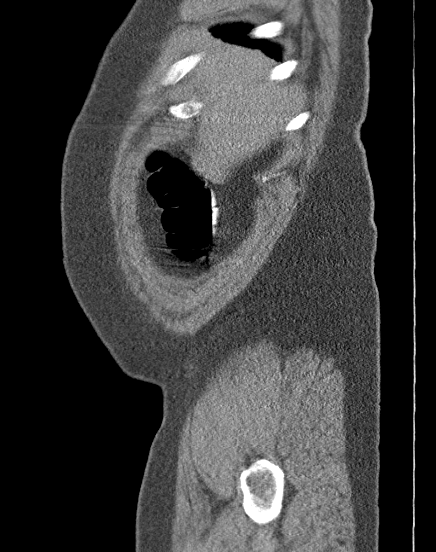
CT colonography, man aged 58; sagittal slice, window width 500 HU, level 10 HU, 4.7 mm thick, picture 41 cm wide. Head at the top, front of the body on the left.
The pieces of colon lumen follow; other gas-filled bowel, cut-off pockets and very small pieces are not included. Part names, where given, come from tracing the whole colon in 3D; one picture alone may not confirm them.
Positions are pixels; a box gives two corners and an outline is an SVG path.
Patient supine (lying on the back): fluid settles along the back wall.
The plane lies 16 cm right of the midline. 3 separate pieces of colon lumen.
1. Ascending colon: outline M173 160L202 183L200 187L213 200L214 223L209 224L210 232L204 246L177 247L169 243L168 235L182 233L165 229L163 214L166 210L175 211L184 206L160 205L158 200L170 195L173 190L156 196L148 186L150 177L163 173L165 166Z; 3.1 cm wide; a little fluid, tagged bright, near 370 HU, up to 5 mm deep, fluid at x1=210 y1=199 x2=214 y2=223.
2. Ascending colon: x1=149 y1=156 x2=165 y2=168; 0.8 cm wide; gas only.
3. Upper cecum or lowest ascending colon: x1=181 y1=251 x2=202 y2=255; 0.4 cm wide; gas-filled, no fluid.